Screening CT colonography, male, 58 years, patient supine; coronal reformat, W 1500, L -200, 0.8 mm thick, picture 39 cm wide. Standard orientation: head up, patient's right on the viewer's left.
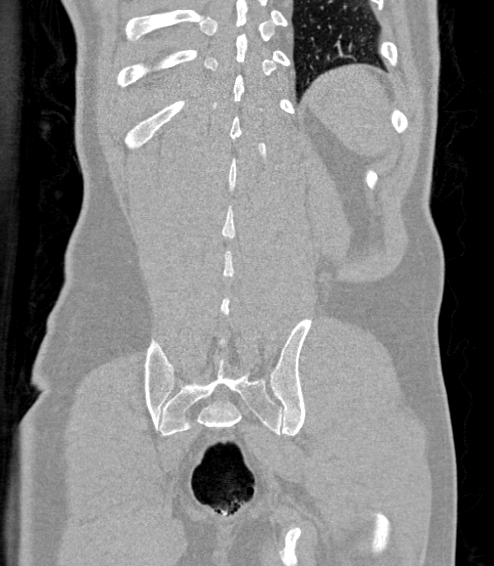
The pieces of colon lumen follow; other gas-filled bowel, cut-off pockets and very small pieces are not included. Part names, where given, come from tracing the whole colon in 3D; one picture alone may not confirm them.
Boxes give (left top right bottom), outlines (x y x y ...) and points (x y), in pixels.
The open lumen of the colon shows in one place.
1. Rectum: (192 443 253 514); 4.2 cm wide; a trace of fluid.